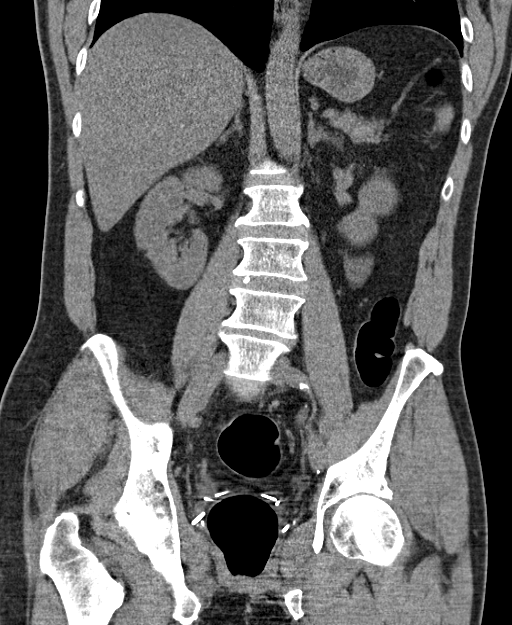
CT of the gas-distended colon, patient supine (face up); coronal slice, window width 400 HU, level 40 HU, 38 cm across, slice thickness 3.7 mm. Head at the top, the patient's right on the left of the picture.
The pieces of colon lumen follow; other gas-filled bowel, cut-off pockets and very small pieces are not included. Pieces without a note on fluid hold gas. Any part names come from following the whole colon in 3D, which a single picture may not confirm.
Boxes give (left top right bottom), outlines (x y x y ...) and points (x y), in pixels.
The open lumen of the colon shows in 3 places.
1. Rectum, near the midline: (209 497 276 574); 4.5 cm wide.
2. Rectosigmoid region, near the midline: (219 416 277 474); 3.8 cm wide.
3. Descending colon near the sigmoid colon, on the patient's left: outline (384 301 393 303 397 309 392 324 392 334 387 337 392 348 389 354 375 349 371 351 374 358 388 359 389 362 387 371 380 382 371 385 366 382 359 370 358 338 366 324 376 322 374 311 377 305); 2.0 cm wide.